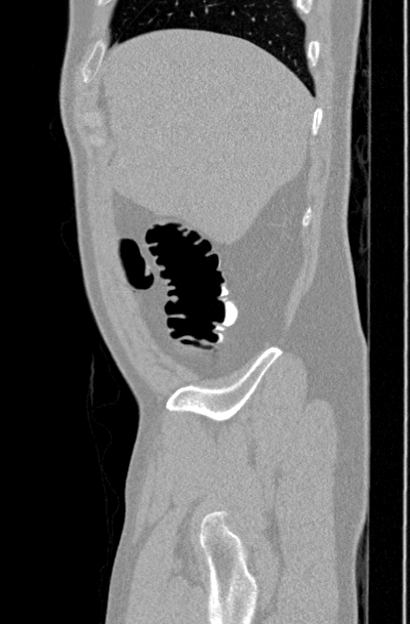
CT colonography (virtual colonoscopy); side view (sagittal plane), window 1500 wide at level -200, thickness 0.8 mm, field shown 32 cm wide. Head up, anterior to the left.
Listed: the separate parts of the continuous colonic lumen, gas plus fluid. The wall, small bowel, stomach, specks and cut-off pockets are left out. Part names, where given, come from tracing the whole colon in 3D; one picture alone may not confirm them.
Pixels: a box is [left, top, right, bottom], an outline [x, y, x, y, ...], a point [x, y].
Position: supine (face up), as the fluid layers on the posterior side.
The plane lies 12 cm right of the midline. The open lumen of the colon shows in one place.
Ascending colon at outline [169, 223, 178, 224, 179, 232, 185, 230, 181, 233, 183, 237, 192, 231, 196, 233, 199, 238, 193, 245, 206, 240, 210, 249, 205, 257, 217, 256, 215, 270, 227, 290, 223, 296, 238, 311, 229, 326, 211, 329, 212, 333, 223, 335, 220, 341, 190, 334, 171, 335, 175, 329, 168, 326, 168, 319, 187, 317, 183, 313, 166, 313, 167, 302, 179, 299, 176, 294, 168, 294, 176, 286, 168, 284, 170, 278, 161, 276, 166, 267, 157, 263, 159, 256, 149, 248, 159, 243, 146, 241, 149, 230]: 3.7 cm wide, fluid fills about 10%, contrast-tagged, about 690 HU, fluid at [213, 284, 238, 330] and [217, 334, 223, 340].